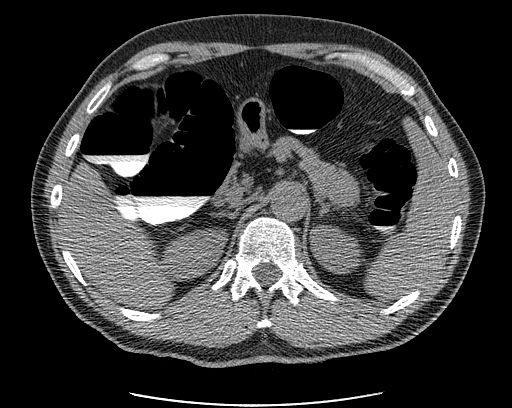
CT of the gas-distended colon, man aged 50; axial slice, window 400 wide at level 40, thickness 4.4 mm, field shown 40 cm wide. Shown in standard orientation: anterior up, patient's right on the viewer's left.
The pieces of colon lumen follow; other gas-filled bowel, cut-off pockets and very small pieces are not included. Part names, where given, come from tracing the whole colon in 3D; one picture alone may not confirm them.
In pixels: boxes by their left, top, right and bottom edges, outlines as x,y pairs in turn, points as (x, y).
The fluid lies against the back wall of the bowel, so the patient is supine (face up).
The slice lies about 16 cm above the top of the iliac crests. 6 separate pieces of colon lumen.
1. Colon, on the patient's right: (l=81, t=115, r=148, b=176); 3.7 cm wide; 30% of it is fluid, contrast-tagged, about 340 HU, up to 20 mm deep, fluid at (l=81, t=152, r=146, b=176).
2. Colon, on the patient's right: outline (184,73,196,75,199,87,205,81,213,82,227,99,232,111,229,127,234,148,230,163,211,193,212,198,191,214,157,224,127,218,117,208,119,190,133,194,131,186,136,179,142,179,141,173,150,167,149,161,161,145,168,143,173,154,177,153,174,144,181,150,187,145,174,136,187,133,189,130,180,125,187,116,194,118,196,114,189,106,177,117,168,103,166,85,170,78); 5.0 cm wide; 20% of it is fluid, tagged bright, near 380 HU, up to 25 mm deep, fluid at (l=116, t=193, r=212, b=224).
3. Colon, on the patient's right: (l=131, t=92, r=142, b=102); 0.7 cm wide; gas-filled, no fluid.
4. Colon, on the patient's left: (l=271, t=67, r=342, b=128); 4.6 cm wide; gas-filled; some tagged residue lies along the wall.
5. Colon, on the patient's left: outline (388,140,392,144,381,153,384,155,396,146,402,147,407,151,409,158,398,164,396,168,400,169,410,163,415,174,414,181,409,186,409,195,397,209,376,205,378,198,389,197,394,194,394,191,377,188,376,182,368,177,368,172,372,170,373,165,366,167,361,162,363,155,370,154,377,145); 2.0 cm wide; gas-filled, no fluid.
6. Colon, on the patient's left: (l=370, t=211, r=396, b=231); 1.5 cm wide; fluid fills about 35%, about 130 HU, up to 7 mm deep, fluid at (l=373, t=223, r=394, b=231).